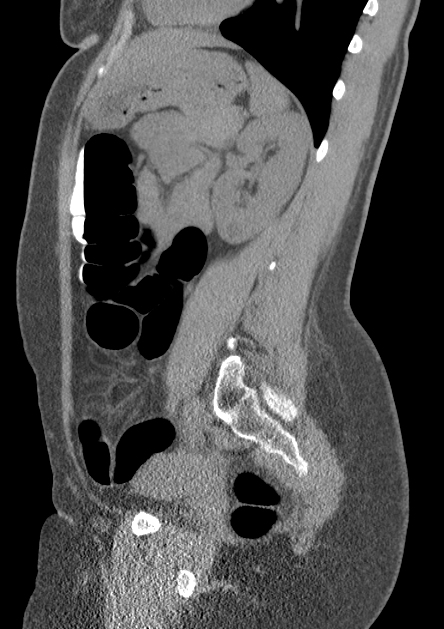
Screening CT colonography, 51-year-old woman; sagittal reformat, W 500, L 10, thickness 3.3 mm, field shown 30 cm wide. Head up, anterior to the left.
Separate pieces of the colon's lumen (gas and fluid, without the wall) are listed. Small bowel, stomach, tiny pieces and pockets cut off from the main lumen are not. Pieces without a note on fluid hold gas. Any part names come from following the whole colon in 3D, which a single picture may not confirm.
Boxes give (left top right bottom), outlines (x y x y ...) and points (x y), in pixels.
Patient prone: fluid settles along the front wall.
The plane lies 4 cm left of the midline. Colon lumen: 7 pieces.
Transverse colon at (70 135 138 295): 3.6 cm wide, about 15% fluid, contrast-tagged, about 540 HU, up to 13 mm deep, fluid at (70 147 88 243) and (79 267 84 279). Sigmoid colon at (81 423 96 443): 0.9 cm wide. Sigmoid colon at (85 443 108 482): 1.4 cm wide. Sigmoid colon at (88 304 136 346): 2.6 cm wide. Sigmoid colon at outline (151 422 163 422 169 425 172 430 170 441 161 449 150 448 146 457 140 461 131 475 123 481 121 479 118 481 117 455 123 437 138 425): 2.0 cm wide. Rectum at (234 508 272 536): 1.8 cm wide. Rectum at (237 476 274 503): 1.6 cm wide.